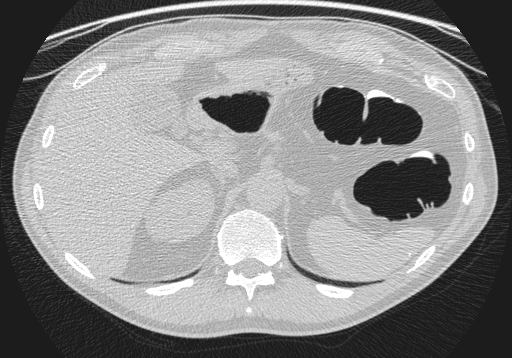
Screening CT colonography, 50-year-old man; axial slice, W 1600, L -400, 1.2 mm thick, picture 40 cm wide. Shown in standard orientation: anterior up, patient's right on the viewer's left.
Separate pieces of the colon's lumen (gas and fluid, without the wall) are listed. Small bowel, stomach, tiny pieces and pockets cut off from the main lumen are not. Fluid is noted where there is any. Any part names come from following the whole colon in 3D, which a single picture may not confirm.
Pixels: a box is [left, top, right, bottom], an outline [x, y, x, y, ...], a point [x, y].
Position: prone (lying on the front), as the fluid layers on the anterior side.
Height: about 17 cm above the iliac crests. Colon lumen: 2 pieces.
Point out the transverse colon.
On the patient's left, [313, 87, 421, 144], 3.4 cm wide, under 5% fluid, contrast-tagged, about 650 HU, up to 8 mm deep, fluid at [366, 90, 390, 99].
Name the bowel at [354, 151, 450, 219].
Splenic flexure, 4.1 cm wide, a little fluid, tagged (640 HU), up to 8 mm deep, fluid at [411, 151, 432, 160].